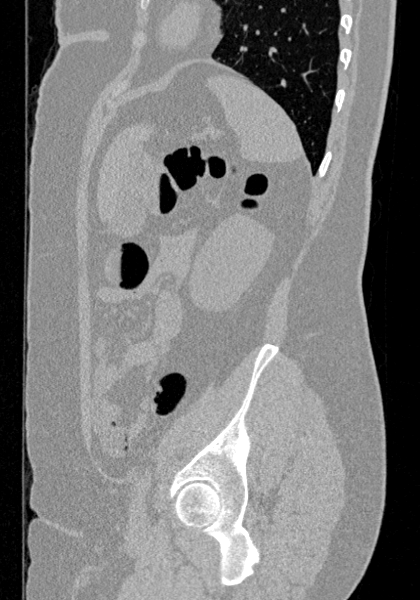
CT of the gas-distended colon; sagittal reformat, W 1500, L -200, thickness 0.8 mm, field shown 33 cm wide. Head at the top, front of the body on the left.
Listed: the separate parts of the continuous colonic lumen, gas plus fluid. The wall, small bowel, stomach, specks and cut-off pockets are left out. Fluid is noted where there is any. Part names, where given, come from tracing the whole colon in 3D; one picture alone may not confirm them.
In pixels: boxes by their left, top, right and bottom edges, outlines as x,y pairs in turn, points as (x, y).
Patient prone (lying on the front): fluid settles along the anterior wall.
The plane lies 8 cm left of the midline. 7 separate pieces of colon lumen.
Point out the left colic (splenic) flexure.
Left colic (splenic) flexure running into the transverse colon, outline (192,146,199,149,199,157,204,161,204,169,202,175,197,174,195,176,195,181,192,185,182,189,165,165,164,160,168,155,172,155,180,148,186,148,186,156,189,158,192,155,190,148), 2.0 cm wide; (l=209, t=157, r=224, b=177), 1.2 cm wide; (l=245, t=174, r=266, b=195), 1.5 cm wide.
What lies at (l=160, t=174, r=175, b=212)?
Transverse colon near the left colic (splenic) flexure, 1.2 cm wide.
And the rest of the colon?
Transverse colon, (l=104, t=243, r=147, b=288), 3.2 cm wide, fluid fills about 40%, untagged (0 HU), up to 15 mm deep, fluid at (l=104, t=244, r=122, b=287).
Junction of the sigmoid and descending colon, outline (170,374,179,374,183,377,185,381,184,390,174,407,167,413,160,414,156,412,159,410,157,408,158,403,154,399,158,396,157,392,160,394,164,390,161,384,161,380), 1.7 cm wide.
Descending colon near the left colic (splenic) flexure, (l=242, t=200, r=255, b=207), 0.6 cm wide.